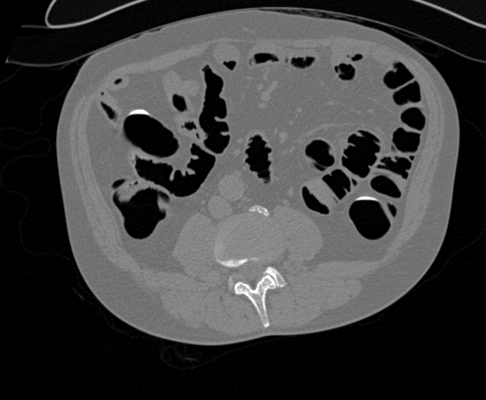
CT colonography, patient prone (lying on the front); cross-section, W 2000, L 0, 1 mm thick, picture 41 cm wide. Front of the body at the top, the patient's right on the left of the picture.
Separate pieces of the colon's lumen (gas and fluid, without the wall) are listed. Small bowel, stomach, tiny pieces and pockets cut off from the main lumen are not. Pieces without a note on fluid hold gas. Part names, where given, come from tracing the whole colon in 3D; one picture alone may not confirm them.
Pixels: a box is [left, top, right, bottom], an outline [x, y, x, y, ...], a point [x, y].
The slice lies about 2 cm above the iliac crests. Colon lumen: 3 pieces.
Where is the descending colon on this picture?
On the patient's left, [350, 196, 389, 238], 2.6 cm wide, about 5% fluid, tagged bright, near 820 HU, up to 4 mm deep, fluid at [357, 196, 375, 200].
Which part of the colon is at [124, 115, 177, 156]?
Transverse colon, 2.6 cm wide, gas-filled; some tagged residue lies along the wall.
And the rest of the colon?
Ascending colon, on the patient's right, outline [148, 188, 167, 196, 162, 196, 159, 193, 156, 195, 157, 207, 160, 212, 164, 213, 164, 216, 157, 221, 148, 235, 141, 238, 134, 237, 127, 231, 125, 217, 113, 198, 115, 195, 120, 203, 126, 203, 136, 193], 2.9 cm wide.